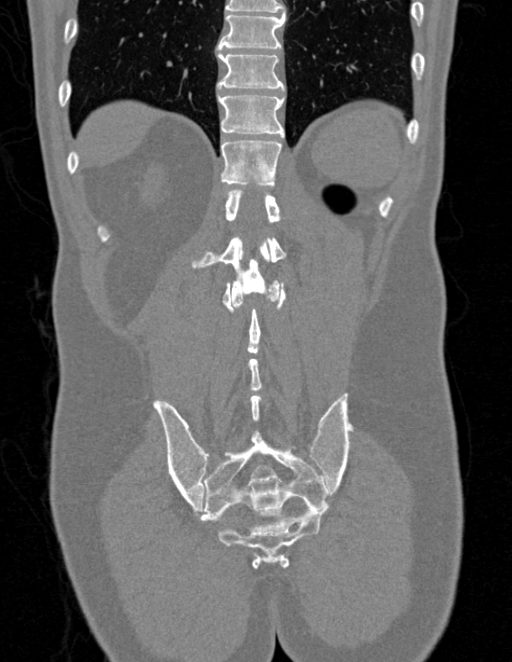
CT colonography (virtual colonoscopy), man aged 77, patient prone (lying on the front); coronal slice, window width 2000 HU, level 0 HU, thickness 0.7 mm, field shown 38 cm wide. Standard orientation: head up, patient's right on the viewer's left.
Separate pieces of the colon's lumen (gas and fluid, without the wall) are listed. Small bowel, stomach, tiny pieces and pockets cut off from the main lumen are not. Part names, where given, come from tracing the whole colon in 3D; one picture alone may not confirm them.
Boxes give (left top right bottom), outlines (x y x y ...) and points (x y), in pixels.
The open lumen of the colon shows in one place.
1. Loop of colon, on the patient's left: (323 185 355 214); 1.9 cm wide; no fluid.